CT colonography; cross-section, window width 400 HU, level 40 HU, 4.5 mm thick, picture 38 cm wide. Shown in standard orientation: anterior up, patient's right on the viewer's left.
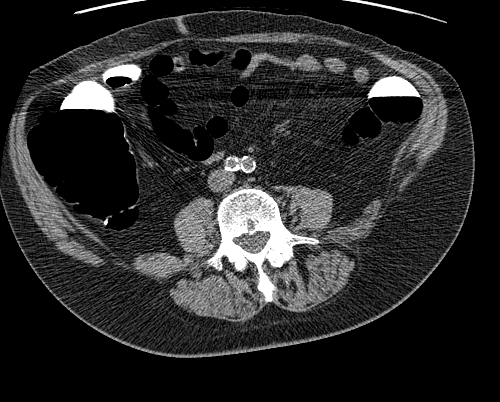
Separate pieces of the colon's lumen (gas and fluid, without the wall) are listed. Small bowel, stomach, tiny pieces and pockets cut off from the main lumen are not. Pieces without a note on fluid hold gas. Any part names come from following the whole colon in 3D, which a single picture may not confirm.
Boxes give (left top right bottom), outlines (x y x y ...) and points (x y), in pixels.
Position: prone (lying on the front), as the fluid layers on the front side.
Level: at the top of the iliac crests. 4 separate pieces of colon lumen.
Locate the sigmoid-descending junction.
On the patient's left, (353 111 378 135), 1.7 cm wide; descending colon near the sigmoid colon, on the patient's left, (369 77 420 120), 2.4 cm wide, 50% of it is fluid, tagged (1110 HU), up to 18 mm deep, fluid at (369 77 418 99).
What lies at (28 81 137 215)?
Ascending colon, 5.5 cm wide, 10% of it is fluid, tagged bright, near 1550 HU, up to 25 mm deep, fluid at (61 81 105 112).
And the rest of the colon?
Ascending colon, on the patient's right, (109 211 132 226), 0.9 cm wide.